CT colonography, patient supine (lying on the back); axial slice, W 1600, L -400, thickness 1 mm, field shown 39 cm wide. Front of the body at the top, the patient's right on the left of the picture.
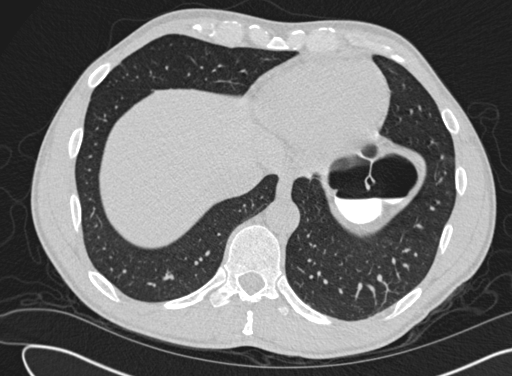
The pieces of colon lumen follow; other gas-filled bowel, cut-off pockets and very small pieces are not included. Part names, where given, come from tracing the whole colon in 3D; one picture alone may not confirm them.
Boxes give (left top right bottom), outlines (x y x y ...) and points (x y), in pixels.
The slice lies about 22 cm above the iliac crests. Colon lumen: one piece.
1. Left colic (splenic) flexure running into the transverse colon, on the patient's left: outline (395 156 409 162 416 173 415 182 400 201 392 202 381 196 338 196 339 190 329 183 331 172 365 164 368 165 368 172 363 183 368 192 371 185 367 180 369 178 372 185 376 183 372 176 373 164); 3.0 cm wide; a little fluid, tagged bright, near 570 HU, up to 5 mm deep, fluid at (387 197 401 202).